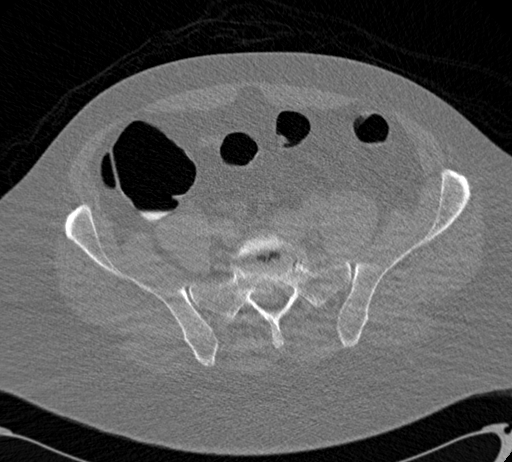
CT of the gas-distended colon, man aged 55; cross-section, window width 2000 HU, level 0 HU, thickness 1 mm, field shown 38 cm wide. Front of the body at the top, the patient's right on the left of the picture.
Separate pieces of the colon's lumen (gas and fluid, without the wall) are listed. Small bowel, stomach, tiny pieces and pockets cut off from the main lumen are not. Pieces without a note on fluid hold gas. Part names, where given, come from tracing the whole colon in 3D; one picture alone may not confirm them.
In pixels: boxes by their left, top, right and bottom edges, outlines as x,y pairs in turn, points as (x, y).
Patient supine (lying on the back): fluid settles along the posterior wall.
Level: about 5 cm below the iliac crests. Colon lumen: 5 pieces.
1. Cecum near the ascending colon, on the patient's right: outline (107,154,111,172,113,175,112,177,114,181,114,186,108,185,104,181,102,175,102,162); 0.8 cm wide.
2. Cecum, on the patient's right: outline (136,121,162,133,194,166,195,174,188,188,170,196,176,205,156,219,144,217,122,189,113,151,120,135); 4.9 cm wide; fluid fills about 5%, tagged (580 HU), up to 8 mm deep, fluid at (l=140, t=209, r=170, b=219).
3. Sigmoid colon, near the midline: (l=221, t=133, r=256, b=164); 2.3 cm wide.
4. Sigmoid colon, on the patient's left: (l=277, t=112, r=309, b=145); 1.9 cm wide.
5. Sigmoid colon, on the patient's left: (l=355, t=115, r=387, b=141); 1.8 cm wide.